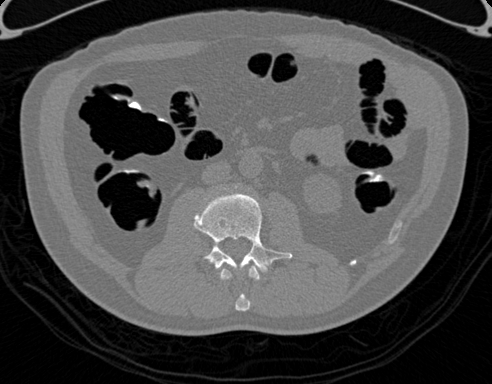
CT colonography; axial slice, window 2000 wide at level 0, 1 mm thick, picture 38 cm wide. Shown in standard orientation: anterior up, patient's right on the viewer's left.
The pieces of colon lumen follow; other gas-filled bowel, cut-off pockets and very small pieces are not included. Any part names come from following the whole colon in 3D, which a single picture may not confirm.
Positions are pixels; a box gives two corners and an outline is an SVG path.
Position: prone, as the fluid layers on the anterior side.
The slice lies about 6 cm above the iliac crests. Colon lumen: 4 pieces.
1. Transverse colon, on the patient's right: outline M113 84L127 87L131 95L108 92L111 98L126 101L129 108L152 114L157 121L171 127L174 140L166 150L156 154L140 151L117 159L113 157V149L106 153L93 140L90 124L79 111L87 101L85 98L95 95L93 89Z; 3.7 cm wide; gas-filled; some tagged residue lies along the wall.
2. Ascending colon, on the patient's right: x1=95 y1=164 x2=111 y2=180; 0.8 cm wide; gas-filled, no fluid.
3. Ascending colon, on the patient's right: outline M119 173L146 176L137 179L135 184L141 189L146 188L148 196L152 199L155 198L157 190L159 191L160 201L157 211L149 224L146 225L149 219L144 217L135 222L133 229L121 227L111 213L112 204L105 206L100 199L98 193L100 185Z; 2.8 cm wide; gas-filled; some tagged residue lies along the wall.
4. Descending colon, on the patient's left: outline M366 171H373L380 175L383 178V181L387 184L389 193L391 194L393 191V195L387 203L375 206L373 211L370 212H367L362 208V204L356 195V188L360 184L367 183L371 176L368 173L366 177L357 183L356 181L358 177L365 175Z; 2.2 cm wide; fluid fills about 15%, tagged bright, near 640 HU, up to 9 mm deep, fluid at x1=366 y1=171 x2=383 y2=182.